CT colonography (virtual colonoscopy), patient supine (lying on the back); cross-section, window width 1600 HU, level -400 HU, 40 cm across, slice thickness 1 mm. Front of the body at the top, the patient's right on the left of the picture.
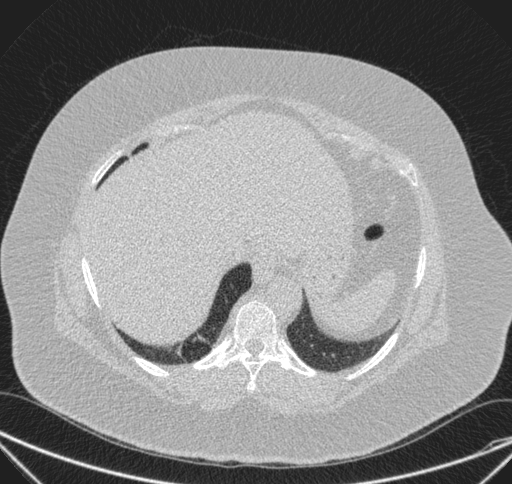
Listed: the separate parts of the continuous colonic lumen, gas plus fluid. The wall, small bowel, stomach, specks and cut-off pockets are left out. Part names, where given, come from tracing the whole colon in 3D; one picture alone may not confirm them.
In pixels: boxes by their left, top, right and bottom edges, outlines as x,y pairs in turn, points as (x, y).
The slice lies about 20 cm above the top of the iliac crests. The open lumen of the colon shows in one place.
Colonic loop, on the patient's left, at (l=366, t=226, r=381, b=238): 0.7 cm wide, gas only.